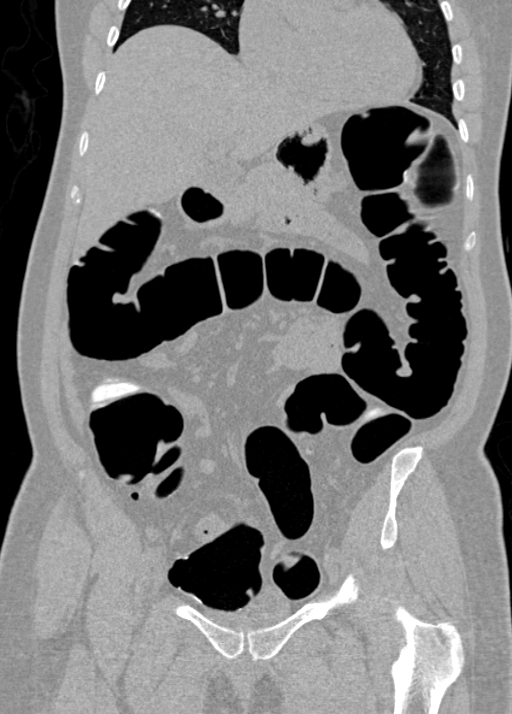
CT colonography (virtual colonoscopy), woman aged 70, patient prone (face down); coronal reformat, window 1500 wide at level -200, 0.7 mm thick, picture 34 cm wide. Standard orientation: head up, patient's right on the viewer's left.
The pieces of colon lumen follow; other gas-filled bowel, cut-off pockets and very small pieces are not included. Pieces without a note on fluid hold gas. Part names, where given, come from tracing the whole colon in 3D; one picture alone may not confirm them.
In pixels: boxes by their left, top, right and bottom edges, outlines as x,y pairs in turn, points as (x, y).
15 separate pieces of colon lumen.
Transverse colon running into the hepatic flexure, on the patient's right, at outline (139,212,158,220,158,235,140,269,129,277,125,292,116,290,111,302,132,303,138,313,138,291,142,285,163,277,167,267,179,262,210,258,221,311,135,357,89,357,80,353,71,340,70,270,73,266,84,266,86,262,81,258,93,247,114,252,100,238,119,222,136,225,129,217): 3.9 cm wide. Ascending colon, on the patient's right, at (l=90, t=382, r=182, b=483): 4.2 cm wide, about 10% fluid, contrast-tagged, about 560 HU, fluid at (l=92, t=382, r=145, b=401). Ascending colon near the cecum, on the patient's right, at outline (177,468,180,468,181,470,175,488,170,493,165,495,158,495,158,486): 0.9 cm wide. Cecum, on the patient's right, at (l=169, t=525, r=262, b=609): 4.1 cm wide, gas, with bright residue at its wall. Transverse colon, near the midline, at (l=218, t=250, r=262, b=307): 2.7 cm wide. Sigmoid colon, near the midline, at outline (265,426,281,431,307,466,312,517,308,528,295,538,283,534,259,485,260,478,252,475,247,466,247,438): 3.3 cm wide. Transverse colon, near the midline, at (l=266, t=249, r=323, b=300): 2.8 cm wide. Sigmoid colon, near the midline, at (l=273, t=556, r=318, b=599): 2.0 cm wide. Sigmoid colon, on the patient's left, at (l=285, t=374, r=365, b=432): 2.6 cm wide. Transverse colon, on the patient's left, at (l=317, t=262, r=359, b=312): 2.5 cm wide. Splenic flexure running into the transverse colon, on the patient's left, at (l=341, t=107, r=428, b=189): 3.9 cm wide. Transverse colon, on the patient's left, at outline (414,224,434,236,429,246,439,242,445,248,444,257,436,259,446,264,438,274,453,273,466,330,446,404,420,418,368,392,342,365,345,353,361,347,360,341,345,346,348,321,367,309,393,342,400,362,395,375,412,375,405,350,418,342,409,330,419,320,407,305,422,299,416,293,403,296,392,286,387,266,396,258,384,259,380,242): 3.2 cm wide. Junction of the sigmoid and descending colon, on the patient's left, at outline (390,414,397,414,407,419,410,424,408,430,375,458,369,461,358,460,352,451,352,442,357,432,371,421): 2.1 cm wide. Transverse colon, on the patient's left, at (l=361, t=193, r=412, b=236): 2.5 cm wide. Descending colon near the splenic flexure, on the patient's left, at (l=419, t=140, r=457, b=202): 2.4 cm wide, a trace of fluid.